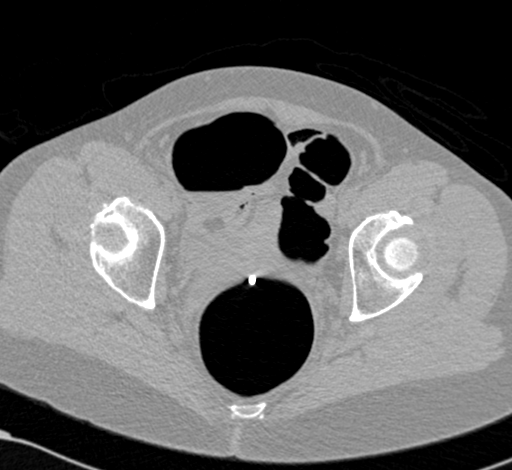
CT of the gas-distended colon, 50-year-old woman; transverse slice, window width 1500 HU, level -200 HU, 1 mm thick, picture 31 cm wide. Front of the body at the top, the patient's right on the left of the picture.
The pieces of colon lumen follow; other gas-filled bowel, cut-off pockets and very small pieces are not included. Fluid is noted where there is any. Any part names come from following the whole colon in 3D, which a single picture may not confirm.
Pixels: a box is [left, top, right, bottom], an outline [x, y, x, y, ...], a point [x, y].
Position: supine, as the fluid layers on the posterior side.
Level: about 13 cm below the iliac crests. 4 separate pieces of colon lumen.
1. Colonic loop, near the midline: [173, 113, 286, 217]; 4.6 cm wide; 15% of it is fluid, not tagged, about 20 HU, up to 18 mm deep, fluid at [183, 189, 238, 217].
2. Colonic loop, near the midline: [200, 278, 313, 395]; 6.3 cm wide; gas-filled; some tagged residue lies along the wall.
3. Colonic loop, on the patient's left: [279, 168, 329, 261]; 2.7 cm wide.
4. Colonic loop, on the patient's left: [300, 135, 349, 184]; 2.3 cm wide.
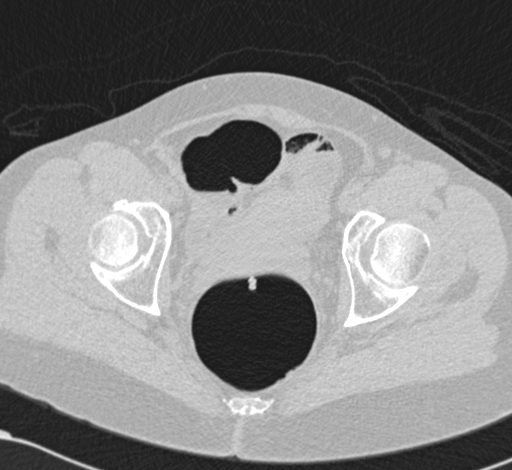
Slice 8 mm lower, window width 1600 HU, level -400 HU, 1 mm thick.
The open lumen of the colon shows in 2 places.
1. Colonic loop, near the midline: [182, 121, 280, 207]; 3.6 cm wide; 10% of it is fluid, untagged (0 HU), up to 12 mm deep, fluid at [190, 188, 228, 207].
2. Colonic loop, across the midline: [192, 276, 315, 390]; 6.0 cm wide.
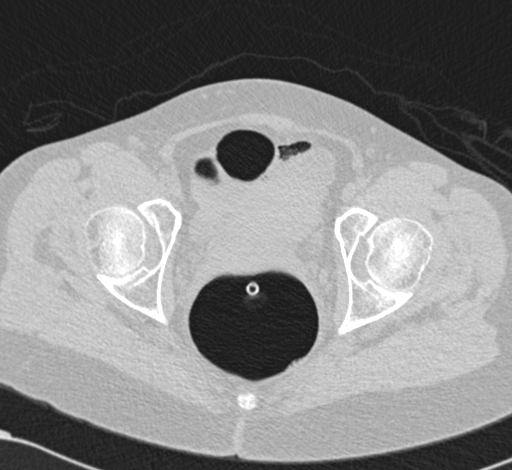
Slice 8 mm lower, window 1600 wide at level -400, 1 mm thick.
Colon lumen: 3 pieces.
1. Colonic loop, across the midline: [190, 273, 317, 379]; 6.1 cm wide.
2. Colonic loop, on the patient's right: [196, 160, 214, 176]; 0.8 cm wide.
3. Colonic loop, near the midline: [217, 131, 273, 179]; 2.9 cm wide.